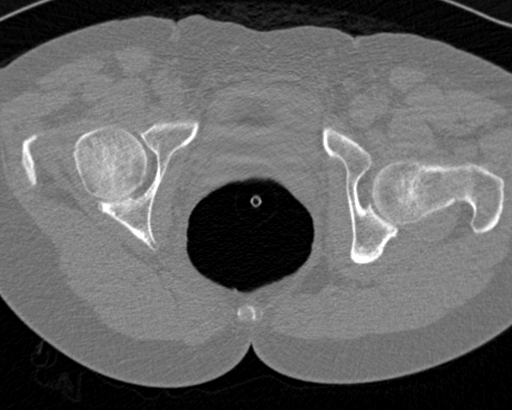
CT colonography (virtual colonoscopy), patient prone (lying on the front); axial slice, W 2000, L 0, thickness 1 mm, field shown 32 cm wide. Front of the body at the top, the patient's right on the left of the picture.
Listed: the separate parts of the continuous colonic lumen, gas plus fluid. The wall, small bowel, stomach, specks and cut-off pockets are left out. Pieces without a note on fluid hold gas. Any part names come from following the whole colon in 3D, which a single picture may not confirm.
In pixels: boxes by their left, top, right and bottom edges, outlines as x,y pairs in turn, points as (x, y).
The slice lies about 17 cm below the top of the iliac crests. The open lumen of the colon shows in one place.
1. Rectum, across the midline: (l=187, t=181, r=313, b=290); 6.6 cm wide.
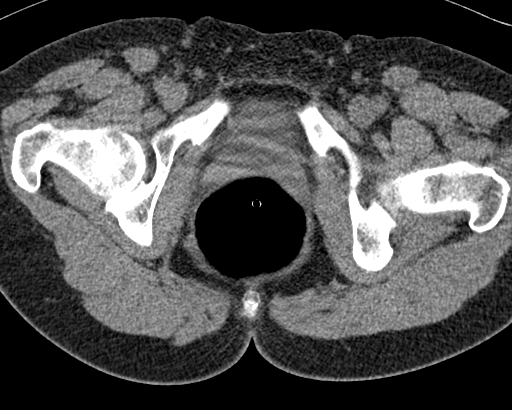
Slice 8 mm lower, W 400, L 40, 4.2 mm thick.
One piece of colon lumen.
1. Rectum, near the midline: (l=198, t=181, r=301, b=269); 5.4 cm wide.
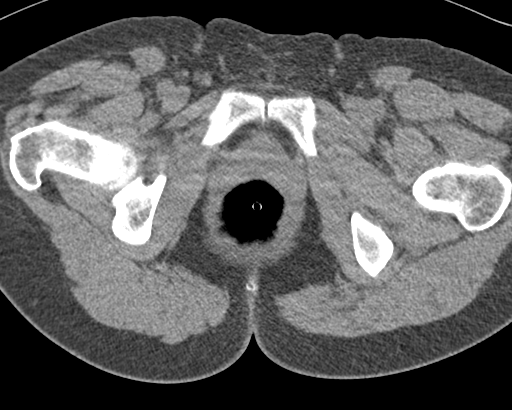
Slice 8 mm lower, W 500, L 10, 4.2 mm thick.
Colon lumen: one piece.
1. Rectum, near the midline: (l=228, t=183, r=280, b=233); 2.8 cm wide.